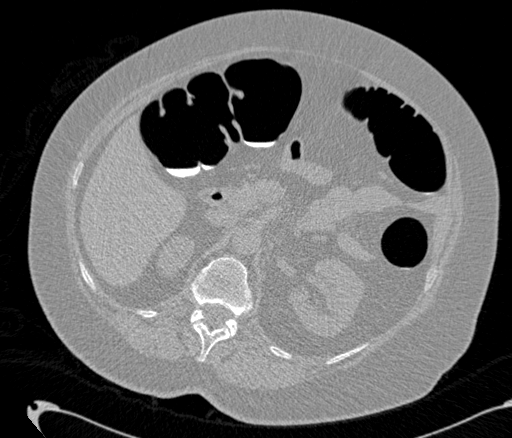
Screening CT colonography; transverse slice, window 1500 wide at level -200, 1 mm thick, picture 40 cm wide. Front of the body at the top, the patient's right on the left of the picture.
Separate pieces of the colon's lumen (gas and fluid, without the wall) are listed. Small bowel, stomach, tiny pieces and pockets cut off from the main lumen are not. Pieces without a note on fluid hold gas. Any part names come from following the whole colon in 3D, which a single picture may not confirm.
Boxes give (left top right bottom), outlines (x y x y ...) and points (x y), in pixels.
Position: supine, as the fluid layers on the back side.
The slice lies about 11 cm above the top of the iliac crests. Colon lumen: 3 pieces.
1. Transverse colon running into the hepatic flexure, across the midline: outline (263 59 292 68 300 80 297 105 273 144 246 144 234 117 230 123 238 140 231 138 224 125 217 125 227 150 212 168 184 176 169 172 142 135 140 123 145 108 157 101 158 116 163 117 163 97 174 89 183 90 185 103 192 106 195 95 188 90 189 82 201 74 214 73 228 92 226 104 234 117 232 98 242 100 245 94 229 84 225 72 238 62); 5.2 cm wide; 5% of it is fluid, tagged bright, near 1000 HU, fluid at (245 140 273 146) and (167 161 213 176).
2. Transverse colon, on the patient's left: outline (358 88 366 92 370 88 385 90 403 101 400 109 409 106 414 110 413 117 420 115 429 124 444 159 444 180 437 189 417 190 394 173 389 164 391 155 384 156 377 149 369 118 354 116 344 104 345 97); 4.2 cm wide.
3. Descending colon, on the patient's left: (381 218 426 266); 3.5 cm wide.